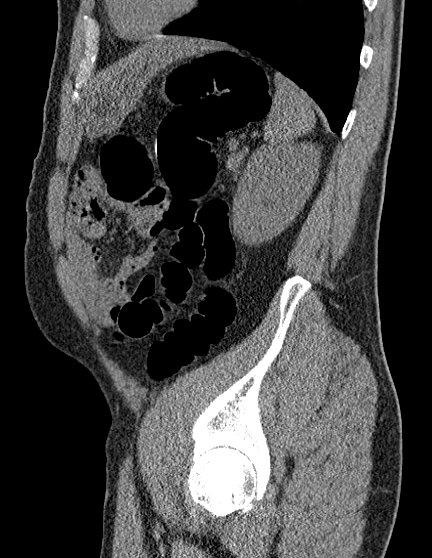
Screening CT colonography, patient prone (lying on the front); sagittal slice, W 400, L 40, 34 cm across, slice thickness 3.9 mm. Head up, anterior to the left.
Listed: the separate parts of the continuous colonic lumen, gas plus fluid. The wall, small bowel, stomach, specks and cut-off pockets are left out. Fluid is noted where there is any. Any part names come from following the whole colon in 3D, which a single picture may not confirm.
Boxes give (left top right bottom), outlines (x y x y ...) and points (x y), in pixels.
The plane lies 9 cm left of the midline. The open lumen of the colon shows in 5 places.
1. Transverse colon: (101 136 152 197); 3.4 cm wide.
2. Sigmoid colon: (120 301 160 336); 2.3 cm wide.
3. Junction of the sigmoid and descending colon: outline (217 291 228 296 234 306 233 315 223 326 220 338 209 342 206 350 201 353 194 352 189 360 180 362 176 370 163 375 154 373 150 365 153 345 163 344 167 334 175 333 175 326 180 320 185 320 190 326 194 315 205 318 207 315 200 310 200 306); 2.3 cm wide.
4. Descending colon running into the splenic flexure: outline (220 53 248 60 259 68 270 102 261 118 224 130 212 139 193 134 198 142 209 147 207 154 215 161 214 172 201 193 180 197 160 166 160 127 176 110 209 97 222 99 232 88 218 87 213 69 212 88 209 90 203 84 202 92 182 101 170 97 167 84 180 69 198 68 201 59); 3.8 cm wide.
5. Sigmoid colon: (162 263 190 290); 1.6 cm wide.